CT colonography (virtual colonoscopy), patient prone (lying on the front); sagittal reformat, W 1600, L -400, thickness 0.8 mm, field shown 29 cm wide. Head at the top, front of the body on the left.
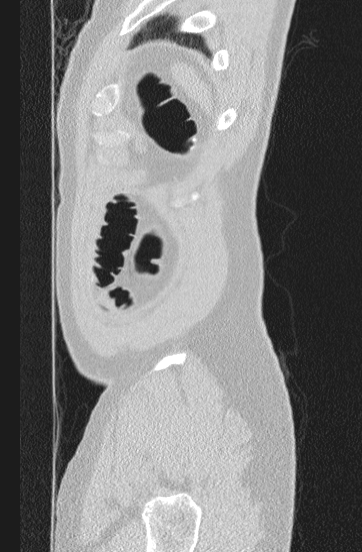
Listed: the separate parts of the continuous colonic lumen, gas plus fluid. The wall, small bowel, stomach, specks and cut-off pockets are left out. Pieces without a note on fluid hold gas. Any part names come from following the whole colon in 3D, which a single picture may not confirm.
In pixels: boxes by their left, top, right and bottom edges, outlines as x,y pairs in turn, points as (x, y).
The plane lies 16 cm left of the midline. The open lumen of the colon shows in 2 places.
| Part | Place | Width |
| --- | --- | --- |
| descending colon | (l=135, t=235, r=160, b=273) | 1.6 cm |
| descending colon running into the splenic flexure | outline (152,74,158,79,158,84,169,87,170,94,155,106,160,107,176,99,184,105,189,115,184,121,194,123,195,132,185,141,185,151,172,152,165,149,145,128,145,107,138,92,138,84,144,77) | 3.0 cm |